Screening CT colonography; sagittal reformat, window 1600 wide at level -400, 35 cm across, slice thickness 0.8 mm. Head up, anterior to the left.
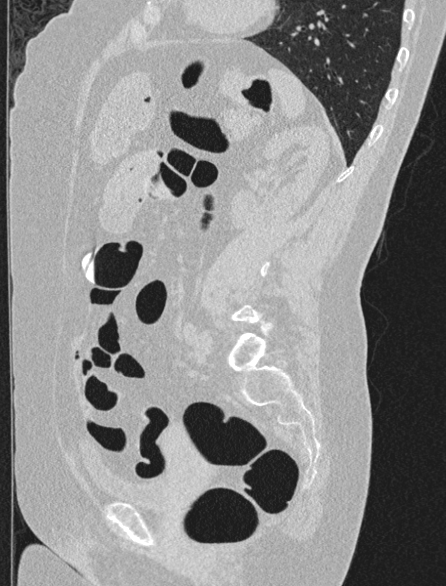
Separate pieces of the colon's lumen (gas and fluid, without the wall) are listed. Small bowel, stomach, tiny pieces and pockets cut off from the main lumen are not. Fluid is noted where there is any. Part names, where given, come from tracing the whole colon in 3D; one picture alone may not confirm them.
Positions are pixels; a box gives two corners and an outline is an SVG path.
Position: prone (face down), as the fluid layers on the front side.
The plane lies 4 cm left of the midline. The open lumen of the colon shows in 9 places.
Loop of colon at x1=82 y1=242 x2=141 y2=287: 3.0 cm wide, about 15% fluid, tagged bright, near 550 HU, up to 13 mm deep, fluid at x1=82 y1=251 x2=98 y2=284. Loop of colon at x1=85 y1=376 x2=116 y2=409: 1.7 cm wide. Loop of colon at x1=136 y1=281 x2=165 y2=323: 2.2 cm wide. Loop of colon at outline M152 408L159 409L167 418L166 425L154 439V444L163 459V467L157 474L145 477L137 473L136 467L140 462L147 465L151 463L147 457L142 456L140 447L142 433L151 421L146 412Z: 1.3 cm wide. Loop of colon at outline M177 112L195 119L201 118L214 121L226 139L225 150L213 152L201 149L177 135L171 125V115Z: 2.3 cm wide. Loop of colon at outline M197 62L200 65L201 70L196 81L194 84L188 87L184 86L182 79L183 74L185 73L188 67L196 64Z: 1.1 cm wide. Loop of colon at x1=184 y1=403 x2=265 y2=464: 3.5 cm wide. Rectum at x1=185 y1=489 x2=257 y2=542: 4.2 cm wide. Loop of colon at x1=244 y1=450 x2=297 y2=512: 3.7 cm wide.